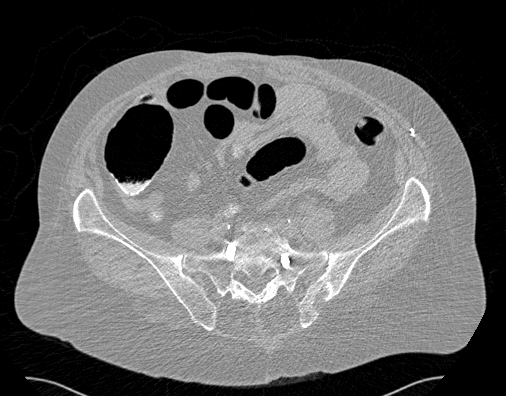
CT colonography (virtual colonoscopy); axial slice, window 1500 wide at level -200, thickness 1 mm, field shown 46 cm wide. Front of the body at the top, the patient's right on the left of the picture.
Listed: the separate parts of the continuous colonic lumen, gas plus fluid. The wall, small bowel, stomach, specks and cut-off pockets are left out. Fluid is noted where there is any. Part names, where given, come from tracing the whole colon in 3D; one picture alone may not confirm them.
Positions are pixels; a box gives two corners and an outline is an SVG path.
The fluid lies against the back wall of the bowel, so the patient is supine (lying on the back).
Height: about 5 cm below the top of the iliac crests. Colon lumen: 3 pieces.
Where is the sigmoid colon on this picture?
Near the midline, outline M282 138L298 139L304 146V155L298 162L285 165L266 178L258 180L248 172V162L265 145Z, 2.6 cm wide; on the patient's left, outline M366 117L376 120L382 126L381 131L372 137V140L374 142L371 144L363 142L355 131L356 127L359 130H361L368 122V119Z, 1.4 cm wide.
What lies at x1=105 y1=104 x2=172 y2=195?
Cecum, 5.3 cm wide, 10% of it is fluid, tagged bright, near 380 HU, up to 17 mm deep, fluid at x1=114 y1=177 x2=151 y2=195.